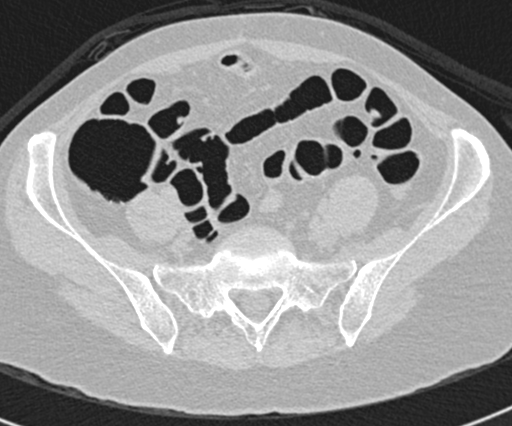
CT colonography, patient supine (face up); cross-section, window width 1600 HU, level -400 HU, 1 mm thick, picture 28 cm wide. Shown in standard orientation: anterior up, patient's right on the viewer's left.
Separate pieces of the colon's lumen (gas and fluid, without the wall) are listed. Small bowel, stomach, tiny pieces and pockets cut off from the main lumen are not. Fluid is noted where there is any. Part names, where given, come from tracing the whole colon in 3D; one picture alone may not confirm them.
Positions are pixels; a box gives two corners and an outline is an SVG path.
Height: about 4 cm below the top of the iliac crests. 2 separate pieces of colon lumen.
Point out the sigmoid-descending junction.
On the patient's left, x1=296 y1=141 x2=341 y2=174, 1.5 cm wide.
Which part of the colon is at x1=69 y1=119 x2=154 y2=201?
Cecum, 3.9 cm wide.
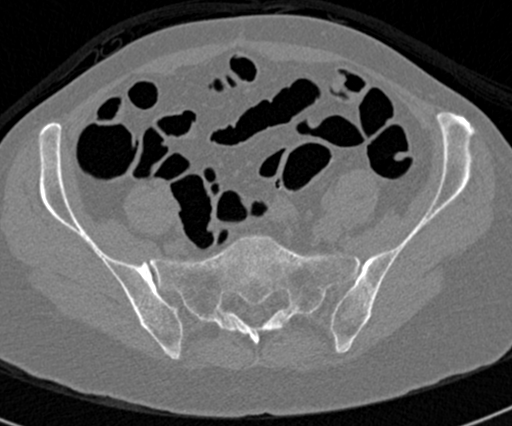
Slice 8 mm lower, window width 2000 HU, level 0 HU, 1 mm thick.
The open lumen of the colon shows in 2 places.
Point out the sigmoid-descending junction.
On the patient's left, outline M310 143L326 148L330 156L328 161L304 184L297 188H289L285 185L283 179L289 155L297 148Z, 1.7 cm wide.
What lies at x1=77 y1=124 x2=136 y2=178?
Cecum, 2.8 cm wide.
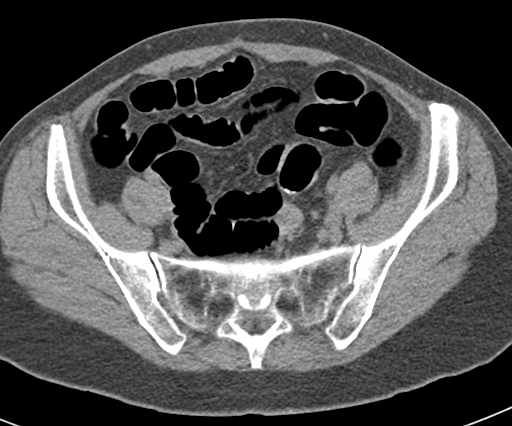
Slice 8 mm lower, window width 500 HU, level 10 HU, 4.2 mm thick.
The open lumen of the colon shows in 2 places.
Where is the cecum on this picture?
On the patient's right, x1=96 y1=139 x2=119 y2=163, 0.8 cm wide.
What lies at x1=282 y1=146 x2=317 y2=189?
Sigmoid colon, 1.5 cm wide.